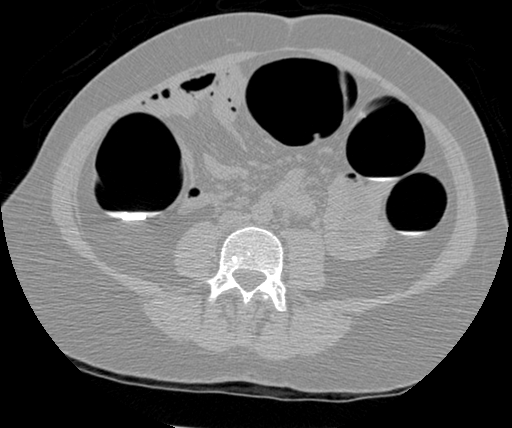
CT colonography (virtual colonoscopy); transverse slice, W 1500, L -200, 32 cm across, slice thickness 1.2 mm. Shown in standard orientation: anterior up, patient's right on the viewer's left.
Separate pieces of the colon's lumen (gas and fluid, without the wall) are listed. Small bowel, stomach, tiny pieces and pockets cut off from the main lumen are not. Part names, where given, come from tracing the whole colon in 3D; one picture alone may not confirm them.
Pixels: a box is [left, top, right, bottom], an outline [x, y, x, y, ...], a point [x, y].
The fluid lies against the posterior wall of the bowel, so the patient is supine (face up).
The slice lies about 2 cm above the top of the iliac crests. Colon lumen: 5 pieces.
1. Ascending colon, on the patient's right: [95, 113, 181, 220]; 5.1 cm wide; about 5% fluid, contrast-tagged, about 860 HU, up to 7 mm deep, fluid at [106, 210, 161, 220].
2. Transverse colon, on the patient's left: [246, 58, 342, 145]; 5.0 cm wide; gas only.
3. Transverse colon, on the patient's left: [347, 74, 356, 106]; 0.5 cm wide; no fluid.
4. Transverse colon, on the patient's left: [347, 98, 424, 181]; 4.2 cm wide; under 5% fluid, contrast-tagged, about 460 HU, up to 4 mm deep, fluid at [367, 176, 394, 181].
5. Descending colon, on the patient's left: [386, 173, 446, 235]; 3.5 cm wide; fluid fills about 5%, tagged bright, near 380 HU, up to 4 mm deep, fluid at [398, 230, 426, 235].
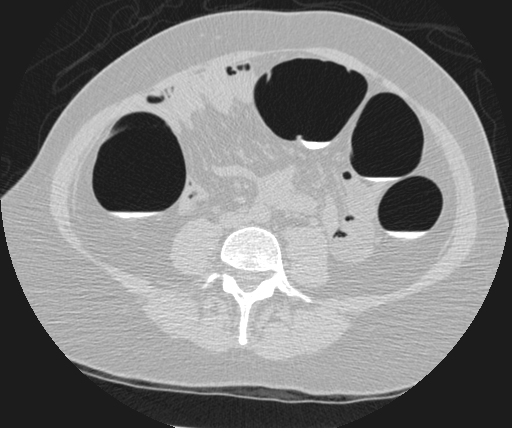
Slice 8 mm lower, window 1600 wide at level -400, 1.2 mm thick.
The open lumen of the colon shows in 4 places.
1. Ascending colon, on the patient's right: [93, 113, 185, 217]; 5.5 cm wide; a little fluid, contrast-tagged, about 520 HU, up to 4 mm deep, fluid at [111, 211, 157, 217].
2. Transverse colon, on the patient's left: [255, 59, 366, 148]; 4.8 cm wide; under 5% fluid, tagged (1440 HU), up to 6 mm deep, fluid at [303, 139, 328, 148].
3. Transverse colon, on the patient's left: [351, 93, 422, 181]; 4.3 cm wide; under 5% fluid, contrast-tagged, about 480 HU, up to 4 mm deep, fluid at [369, 176, 395, 181].
4. Descending colon, on the patient's left: [379, 176, 441, 238]; 3.5 cm wide; 10% of it is fluid, contrast-tagged, about 630 HU, up to 6 mm deep, fluid at [387, 230, 425, 238].
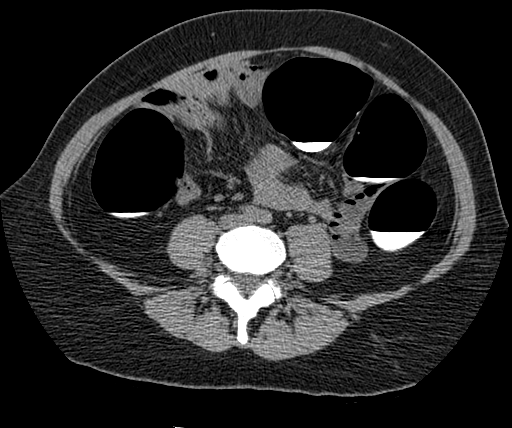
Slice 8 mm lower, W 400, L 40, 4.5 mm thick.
The open lumen of the colon shows in 4 places.
1. Ascending colon, on the patient's right: [93, 110, 176, 216]; 4.3 cm wide; a little fluid, contrast-tagged, about 420 HU, up to 4 mm deep, fluid at [111, 211, 146, 216].
2. Transverse colon, on the patient's left: [264, 59, 371, 151]; 5.0 cm wide; 5% of it is fluid, tagged (1470 HU), up to 8 mm deep, fluid at [293, 140, 329, 151].
3. Transverse colon, on the patient's left: [345, 99, 425, 181]; 3.8 cm wide; 5% of it is fluid, contrast-tagged, about 520 HU, up to 4 mm deep, fluid at [354, 176, 392, 181].
4. Descending colon near the sigmoid colon, on the patient's left: [370, 181, 434, 249]; 3.5 cm wide; fluid fills about 20%, tagged bright, near 710 HU, up to 13 mm deep, fluid at [372, 229, 423, 249].